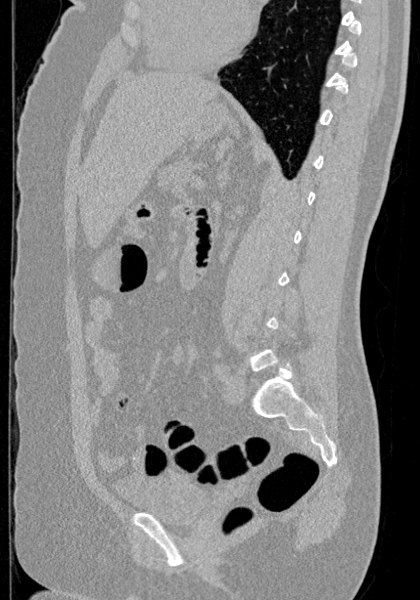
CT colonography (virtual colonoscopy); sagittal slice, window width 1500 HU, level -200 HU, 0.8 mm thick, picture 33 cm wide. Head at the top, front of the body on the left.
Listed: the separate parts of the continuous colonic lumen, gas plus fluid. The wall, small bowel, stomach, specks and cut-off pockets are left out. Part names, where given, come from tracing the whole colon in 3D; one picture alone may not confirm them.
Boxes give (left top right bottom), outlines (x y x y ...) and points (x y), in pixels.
Patient prone (face down): fluid settles along the anterior wall.
The plane lies 3 cm left of the midline. The open lumen of the colon shows in 9 places.
Transverse colon at (97 244 146 294): 3.6 cm wide, about 50% fluid, not tagged, about 20 HU, up to 21 mm deep, fluid at (97 245 123 294). Sigmoid colon at (131 445 166 474): 2.1 cm wide, about 40% fluid, not tagged, about 40 HU, up to 13 mm deep, fluid at (131 445 147 470). Sigmoid colon at (169 426 193 447): 1.2 cm wide, no fluid. Sigmoid colon at (176 445 204 472): 1.7 cm wide, gas-filled, no fluid. Sigmoid colon at (198 466 216 483): 1.0 cm wide, gas-filled, no fluid. Sigmoid colon at (218 445 247 478): 2.0 cm wide, gas only. Rectum at outline (238 508 248 509 251 513 251 517 248 520 241 524 238 524 226 532 223 529 224 521 226 520 227 516 232 510): 1.2 cm wide, no fluid. Sigmoid colon at (246 438 269 465): 1.7 cm wide, filled with gas. Rectosigmoid region at outline (290 454 301 455 314 462 318 469 317 476 291 505 279 511 270 510 260 502 259 488 267 476 284 466 284 460): 2.9 cm wide, gas-filled, no fluid.